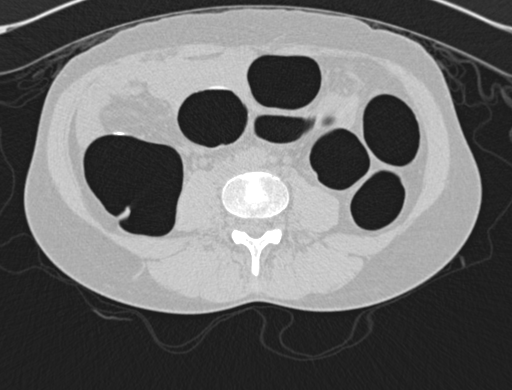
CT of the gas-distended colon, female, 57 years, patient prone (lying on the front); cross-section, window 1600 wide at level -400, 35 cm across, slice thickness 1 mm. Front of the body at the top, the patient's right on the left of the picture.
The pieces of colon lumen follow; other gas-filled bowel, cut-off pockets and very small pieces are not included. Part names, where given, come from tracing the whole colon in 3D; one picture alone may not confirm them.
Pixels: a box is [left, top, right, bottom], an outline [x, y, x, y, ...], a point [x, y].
The slice lies about 2 cm above the iliac crests. The open lumen of the colon shows in 7 places.
1. Ascending colon, on the patient's right: [84, 135, 182, 235]; 4.8 cm wide; no fluid.
2. Sigmoid colon, on the patient's right: [178, 86, 246, 146]; 3.7 cm wide; no fluid.
3. Transverse colon, near the midline: [248, 56, 320, 108]; 3.5 cm wide; filled with gas.
4. Sigmoid colon, near the midline: [255, 116, 309, 142]; 1.8 cm wide; gas only.
5. Sigmoid colon, on the patient's left: [310, 129, 368, 189]; 3.5 cm wide; no fluid.
6. Descending colon, on the patient's left: [351, 171, 404, 229]; 3.1 cm wide; gas only.
7. Transverse colon, on the patient's left: [364, 95, 418, 165]; 3.7 cm wide; filled with gas.